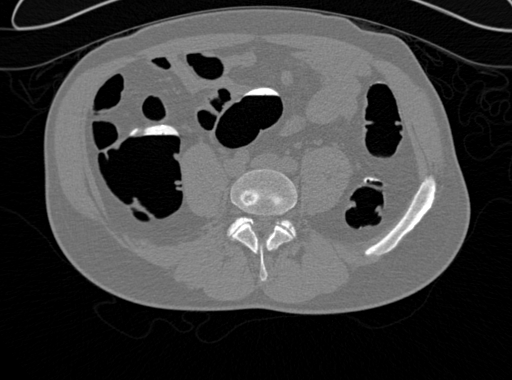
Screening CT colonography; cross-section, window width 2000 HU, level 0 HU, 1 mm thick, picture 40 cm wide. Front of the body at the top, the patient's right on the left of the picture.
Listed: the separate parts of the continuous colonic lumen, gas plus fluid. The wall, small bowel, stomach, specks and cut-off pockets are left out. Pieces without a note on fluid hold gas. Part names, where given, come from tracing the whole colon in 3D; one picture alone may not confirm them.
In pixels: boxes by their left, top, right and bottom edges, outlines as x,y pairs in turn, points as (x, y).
Position: prone (lying on the front), as the fluid layers on the front side.
Height: at the top of the iliac crests. 5 separate pieces of colon lumen.
Cecum, on the patient's right, at (l=98, t=125, r=181, b=217): 4.8 cm wide, fluid fills about 10%, contrast-tagged, about 900 HU, up to 10 mm deep, fluid at (l=130, t=125, r=177, b=137). Cecum, on the patient's right, at (l=134, t=211, r=148, b=220): 0.5 cm wide. Sigmoid colon, near the midline, at outline (257,88,269,88,277,93,282,107,280,115,269,126,260,128,248,143,237,147,224,145,216,135,220,118,230,107,240,102,245,93): 3.1 cm wide, about 10% fluid, tagged (1120 HU), up to 7 mm deep, fluid at (l=245, t=88, r=277, b=96). Descending colon near the sigmoid colon, on the patient's left, at (l=346, t=187, r=382, b=227): 1.8 cm wide. Sigmoid colon near the descending colon, on the patient's left, at (l=366, t=84, r=401, b=155): 2.5 cm wide.